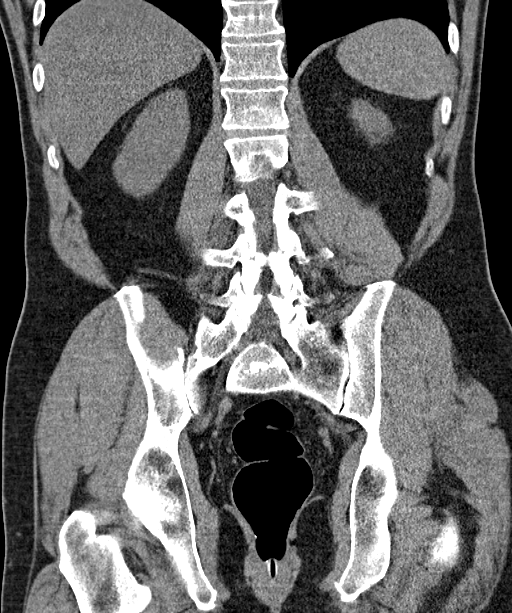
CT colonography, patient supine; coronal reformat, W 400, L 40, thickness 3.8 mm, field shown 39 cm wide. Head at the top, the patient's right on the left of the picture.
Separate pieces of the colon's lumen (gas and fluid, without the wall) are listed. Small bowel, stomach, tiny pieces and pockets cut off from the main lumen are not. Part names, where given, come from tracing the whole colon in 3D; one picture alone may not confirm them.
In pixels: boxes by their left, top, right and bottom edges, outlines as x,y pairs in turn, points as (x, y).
The open lumen of the colon shows in one place.
1. Rectum near the sigmoid colon, near the midline: outline (267,402,279,404,292,419,285,427,264,423,262,430,294,438,301,451,291,457,302,459,308,467,311,485,288,522,280,556,271,554,265,558,259,552,259,537,253,525,236,502,234,484,242,470,273,458,246,460,237,451,233,434,238,424,247,419,247,411); 4.7 cm wide; gas-filled, no fluid.